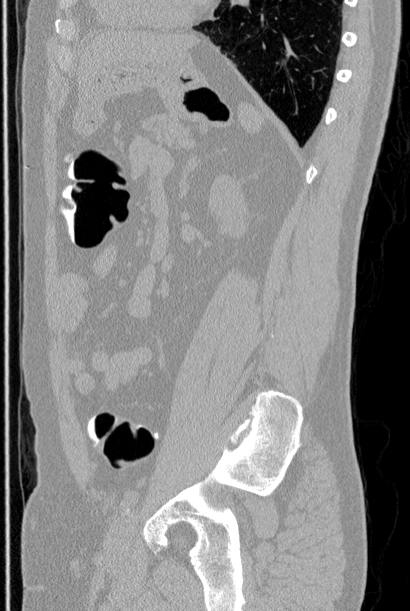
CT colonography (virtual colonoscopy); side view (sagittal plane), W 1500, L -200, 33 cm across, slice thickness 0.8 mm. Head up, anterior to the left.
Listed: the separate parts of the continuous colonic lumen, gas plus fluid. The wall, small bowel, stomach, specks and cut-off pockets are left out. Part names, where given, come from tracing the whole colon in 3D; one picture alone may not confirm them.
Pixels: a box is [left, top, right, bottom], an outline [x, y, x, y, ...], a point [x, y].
The fluid lies against the front wall of the bowel, so the patient is prone (lying on the front).
The plane lies 5 cm left of the midline. Colon lumen: 3 pieces.
Transverse colon at [62, 151, 128, 247]: 3.5 cm wide, 15% of it is fluid, tagged (710 HU), up to 12 mm deep, fluid at [68, 160, 75, 179] and [62, 186, 76, 239]. Sigmoid colon at [88, 413, 113, 439]: 1.6 cm wide, fluid fills about 35%, contrast-tagged, about 720 HU, up to 9 mm deep, fluid at [88, 416, 98, 439]. Sigmoid colon at outline [125, 422, 127, 422, 133, 438, 137, 437, 140, 428, 147, 430, 153, 440, 153, 446, 146, 454, 133, 459, 116, 458, 113, 462, 117, 466, 114, 466, 104, 452, 104, 449, 101, 448, 100, 443, 104, 444, 111, 433]: 2.2 cm wide, gas, with bright residue at its wall.